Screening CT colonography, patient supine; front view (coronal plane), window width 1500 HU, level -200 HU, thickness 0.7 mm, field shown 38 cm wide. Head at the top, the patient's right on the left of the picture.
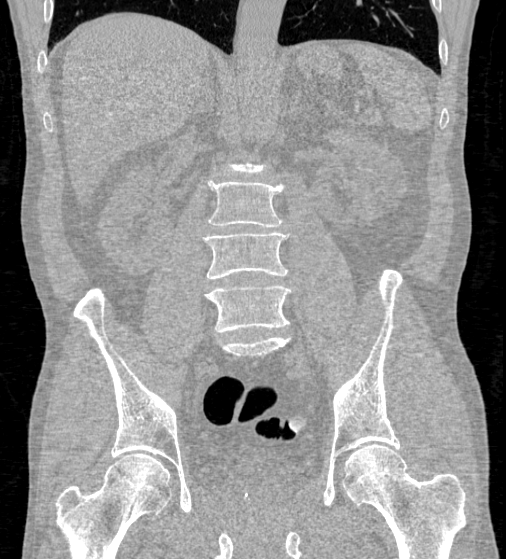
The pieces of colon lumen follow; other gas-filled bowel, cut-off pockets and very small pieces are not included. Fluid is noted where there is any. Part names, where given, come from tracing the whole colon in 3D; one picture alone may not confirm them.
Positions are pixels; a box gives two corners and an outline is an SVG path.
3 separate pieces of colon lumen.
1. Upper rectum or lowest sigmoid colon, near the midline: x1=204 y1=377 x2=243 y2=424; 2.2 cm wide.
2. Upper rectum or lowest sigmoid colon, near the midline: outline M264 388L273 391L275 394L274 402L265 408L260 414H257L252 418L246 420H239L248 393L254 389Z; 1.7 cm wide.
3. Sigmoid colon, near the midline: outline M271 418L278 419V427L282 430L285 427V423L287 422L288 428L294 435L288 438H285L282 435H279L278 437H268L265 434L257 432V424L261 421H268Z; 1.2 cm wide; gas-filled; some tagged residue lies along the wall.